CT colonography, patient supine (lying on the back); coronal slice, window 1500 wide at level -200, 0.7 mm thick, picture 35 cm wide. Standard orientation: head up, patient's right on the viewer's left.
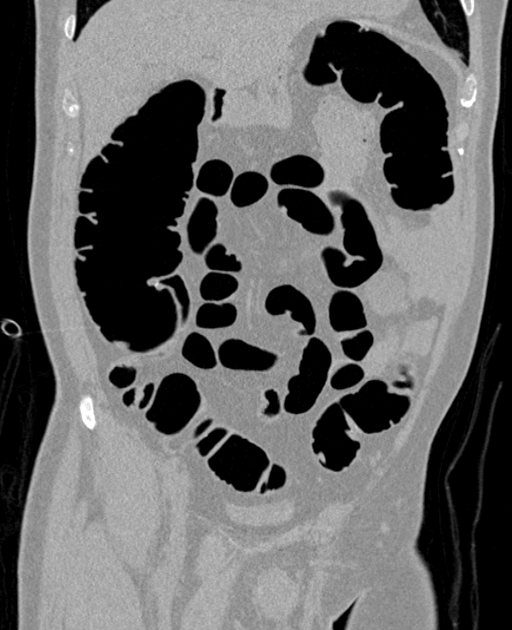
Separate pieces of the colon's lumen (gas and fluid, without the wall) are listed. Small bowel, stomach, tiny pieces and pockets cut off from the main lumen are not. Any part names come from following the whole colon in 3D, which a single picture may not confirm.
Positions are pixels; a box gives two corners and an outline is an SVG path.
7 separate pieces of colon lumen.
| Part | Side | Place | Width | Content |
| --- | --- | --- | --- | --- |
| stretch from the ascending colon to the cecum | on the patient's right | outline M184 80L201 88L204 102L191 187L183 192L187 197H181L176 224L165 227L177 232L181 259L171 272L145 281L168 291L174 327L165 340L136 351L128 341L106 338L78 283L77 258L87 259L79 251L94 247L75 246L76 223L79 217L98 223L95 210L79 209L80 192L93 191L81 183L94 158L109 162L104 147L124 145L112 138L117 127L155 94Z | 5.8 cm | no fluid |
| sigmoid colon | on the patient's right | x1=146 y1=373 x2=199 y2=433 | 2.9 cm | no fluid |
| sigmoid colon | on the patient's right | outline M215 429H223L225 433L205 454H202L200 452L199 446L197 445L201 440L206 438Z | 0.8 cm | no fluid |
| sigmoid colon | near the midline | outline M232 435H237L260 448L268 461L251 490L236 489L231 483L220 478L209 465V459Z | 3.0 cm | gas only |
| sigmoid colon | near the midline | outline M274 465L280 467L284 472L283 483L277 487H272L271 489L266 486L265 489L261 492L263 484L266 486L269 482L270 473Z | 1.1 cm | filled with gas |
| descending colon running into the left colic (splenic) flexure | on the patient's left | outline M346 21L358 25L360 33L375 32L393 42L415 59L438 86L447 113L446 145L440 149L447 152L451 165V170L440 177L451 176L453 186L443 202L425 208H404L392 196V188L397 189L398 185L387 180L384 164L393 153L383 151L380 132L384 118L401 109L403 100L386 108L379 103L383 93L378 91L371 102H361L345 89L343 68L336 69L331 62L326 64L335 74L333 82L313 84L305 77L315 40L323 38L333 22Z | 3.9 cm | gas only |
| sigmoid colon near the descending colon | on the patient's left | outline M373 380L383 382L389 394L406 396L408 406L396 423L389 419L388 427L372 432L364 431L342 407L348 427L343 431L359 446L347 465L340 470L330 469L321 463H326L325 454L314 451V428L330 406L339 405L344 396L357 393Z | 2.8 cm | gas only |